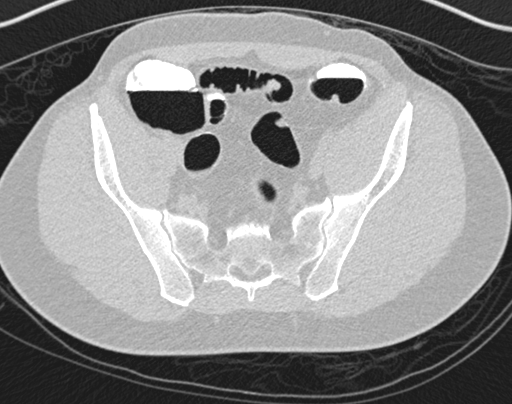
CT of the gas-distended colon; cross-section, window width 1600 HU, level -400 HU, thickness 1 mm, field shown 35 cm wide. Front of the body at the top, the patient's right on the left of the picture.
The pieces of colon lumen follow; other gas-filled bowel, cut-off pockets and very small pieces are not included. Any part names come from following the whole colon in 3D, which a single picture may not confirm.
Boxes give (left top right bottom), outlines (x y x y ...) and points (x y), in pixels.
The fluid lies against the front wall of the bowel, so the patient is prone (lying on the front).
The slice lies about 7 cm below the top of the iliac crests. The open lumen of the colon shows in 5 places.
1. Cecum, on the patient's right: (126 60 203 133); 4.4 cm wide; fluid fills about 40%, tagged bright, near 1110 HU, up to 23 mm deep, fluid at (126 60 197 92).
2. Sigmoid colon, on the patient's right: (185 135 219 169); 2.1 cm wide; filled with gas.
3. Sigmoid colon, near the midline: outline (275 112 280 116 274 120 274 124 279 128 288 128 298 153 297 163 291 166 286 166 269 158 252 139 251 133 258 122 265 115); 2.2 cm wide; no fluid.
4. Sigmoid colon, near the midline: (261 183 274 199); 0.7 cm wide; gas-filled, no fluid.
5. Sigmoid colon, on the patient's left: (313 64 364 102); 2.2 cm wide; about 40% fluid, contrast-tagged, about 1170 HU, up to 13 mm deep, fluid at (316 64 364 82).